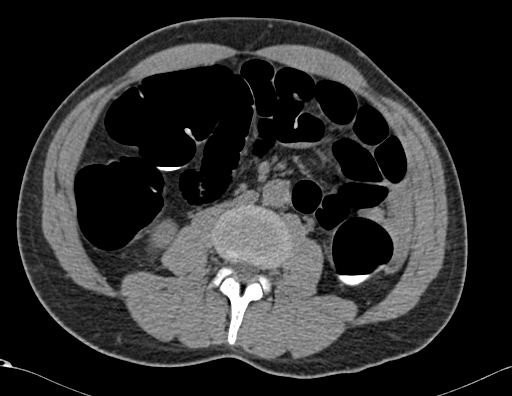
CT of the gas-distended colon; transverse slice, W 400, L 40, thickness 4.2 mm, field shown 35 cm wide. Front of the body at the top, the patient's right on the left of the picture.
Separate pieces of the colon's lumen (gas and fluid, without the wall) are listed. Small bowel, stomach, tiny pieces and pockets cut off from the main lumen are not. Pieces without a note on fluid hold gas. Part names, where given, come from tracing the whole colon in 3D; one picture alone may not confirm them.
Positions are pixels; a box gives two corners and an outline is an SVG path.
The fluid lies against the posterior wall of the bowel, so the patient is supine (face up).
Level: about 3 cm above the iliac crests. The open lumen of the colon shows in 4 places.
Ascending colon, on the patient's right, at x1=76 y1=163 x2=161 y2=248: 4.7 cm wide. Transverse colon, on the patient's right, at outline M213 67L225 70L229 76L223 105L204 137L198 139L189 126L182 128L194 150L179 168H159L139 144L123 142L108 129V114L125 93L134 89L141 100H147L140 88L148 90L144 80Z: 3.9 cm wide, under 5% fluid, contrast-tagged, about 680 HU, up to 3 mm deep, fluid at x1=159 y1=166 x2=179 y2=170. Ascending colon near the cecum, on the patient's right, at outline M126 158L131 160L142 161L151 166L159 176V188H157L150 181L130 167L124 160Z: 0.9 cm wide. Descending colon, on the patient's left, at x1=334 y1=219 x2=391 y2=282: 3.1 cm wide, fluid fills about 5%, contrast-tagged, about 700 HU, up to 7 mm deep, fluid at x1=341 y1=272 x2=367 y2=282.